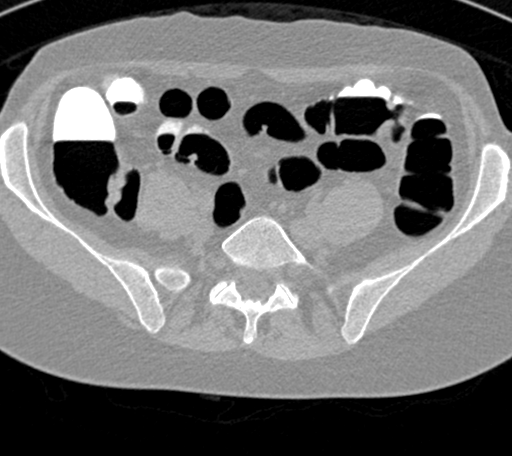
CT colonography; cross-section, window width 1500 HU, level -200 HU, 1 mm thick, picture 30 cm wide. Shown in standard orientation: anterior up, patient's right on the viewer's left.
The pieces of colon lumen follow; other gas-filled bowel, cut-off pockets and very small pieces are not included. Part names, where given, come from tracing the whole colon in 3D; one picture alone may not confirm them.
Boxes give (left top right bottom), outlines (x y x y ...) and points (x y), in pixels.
Position: prone (face down), as the fluid layers on the anterior side.
Level: about 3 cm below the top of the iliac crests. 5 separate pieces of colon lumen.
1. Cecum, on the patient's right: (54 104 117 214); 3.5 cm wide; fluid fills about 40%, tagged (970 HU), up to 23 mm deep, fluid at (54 104 115 142).
2. Transverse colon, on the patient's right: (114 97 136 112); 0.9 cm wide; fluid fills about 35%, tagged bright, near 870 HU, up to 5 mm deep, fluid at (118 97 136 104).
3. Transverse colon, on the patient's left: outline (364 79 376 87 385 87 392 95 402 99 398 103 383 101 394 117 386 118 371 133 336 133 332 105 322 133 307 121 305 113 308 108 322 101 334 104 338 99 330 97); 2.9 cm wide; fluid fills about 25%, tagged bright, near 940 HU, fluid at (332 79 402 103).
4. Junction of the sigmoid and descending colon, on the patient's left: (395 206 440 234); 1.4 cm wide; gas-filled, no fluid.
5. Junction of the sigmoid and descending colon, on the patient's left: (400 119 452 210); 2.4 cm wide; gas-filled; some tagged residue lies along the wall.